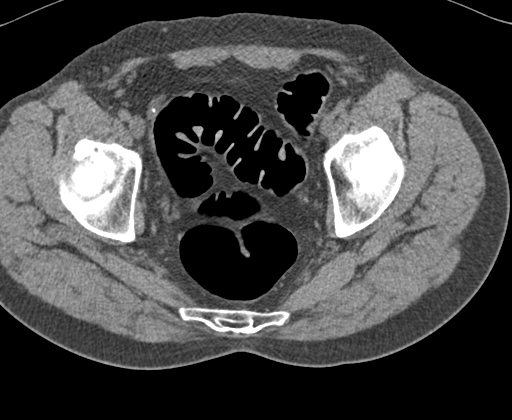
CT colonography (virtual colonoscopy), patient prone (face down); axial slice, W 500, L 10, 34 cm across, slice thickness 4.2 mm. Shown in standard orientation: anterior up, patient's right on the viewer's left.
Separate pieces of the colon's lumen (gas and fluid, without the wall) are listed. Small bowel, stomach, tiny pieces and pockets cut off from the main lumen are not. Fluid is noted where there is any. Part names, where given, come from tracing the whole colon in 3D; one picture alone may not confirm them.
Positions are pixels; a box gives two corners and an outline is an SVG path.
Level: about 12 cm below the iliac crests. 4 separate pieces of colon lumen.
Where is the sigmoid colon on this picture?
On the patient's right, outline M195 95L206 97L209 110L214 99L219 104L230 98L237 104L233 122L248 109L257 121L244 138L261 128L252 152L271 132L280 141L276 159L287 161L289 145L302 161V178L283 193L262 184L264 167L255 181L242 179L235 169L243 157L232 163L228 158L236 142L219 151L224 129L217 128L209 144L203 140L205 127L191 123L196 140L181 129L172 135L194 150L173 155L182 161L198 158L196 163L209 169L210 183L196 194L180 191L159 154L155 126L173 101Z, 2.1 cm wide; sigmoid colon near the rectum, on the patient's right, outline M222 195L226 203H230L235 197H238L242 200L245 199L251 204V208L243 214L240 212L231 213L227 210L218 208L217 206Z, 1.0 cm wide; near the midline, outline M314 74L325 81L326 89L324 93L318 96L320 101L316 110L308 113L311 119L297 126L279 109L280 95L284 94L291 97L294 92L286 88V86L296 82L300 76Z, 1.8 cm wide.
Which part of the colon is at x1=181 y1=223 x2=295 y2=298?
Rectum near the sigmoid colon, 3.5 cm wide.